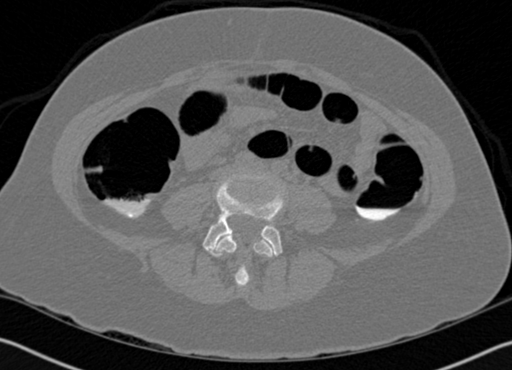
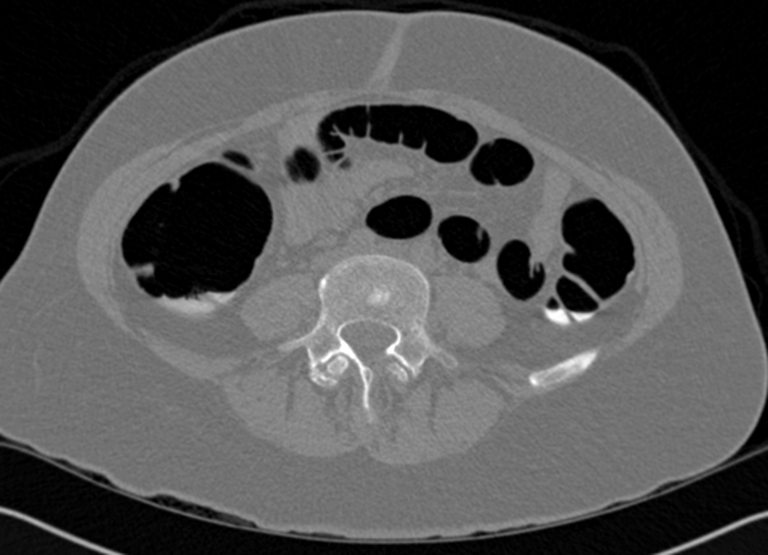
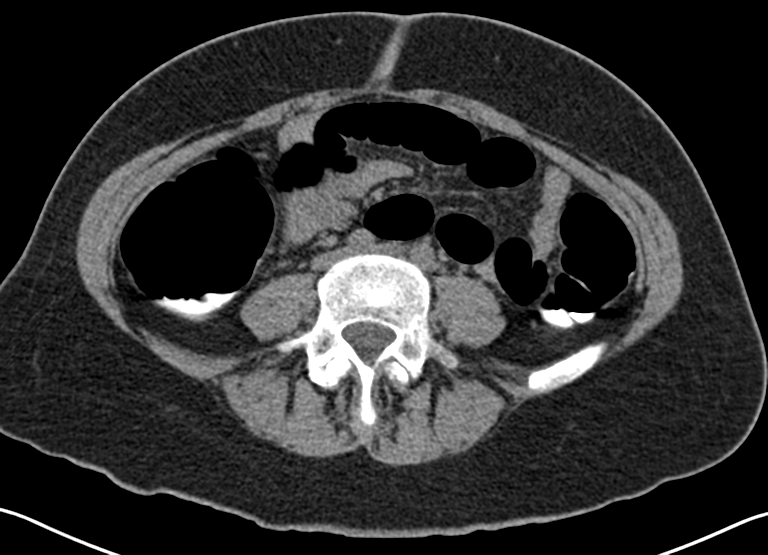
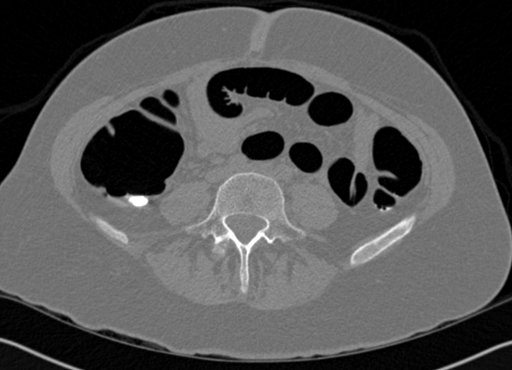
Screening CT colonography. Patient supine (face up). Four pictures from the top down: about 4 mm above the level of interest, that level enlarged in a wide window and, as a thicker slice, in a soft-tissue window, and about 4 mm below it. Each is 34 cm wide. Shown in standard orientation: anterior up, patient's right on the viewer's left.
The slice lies at the iliac crests.
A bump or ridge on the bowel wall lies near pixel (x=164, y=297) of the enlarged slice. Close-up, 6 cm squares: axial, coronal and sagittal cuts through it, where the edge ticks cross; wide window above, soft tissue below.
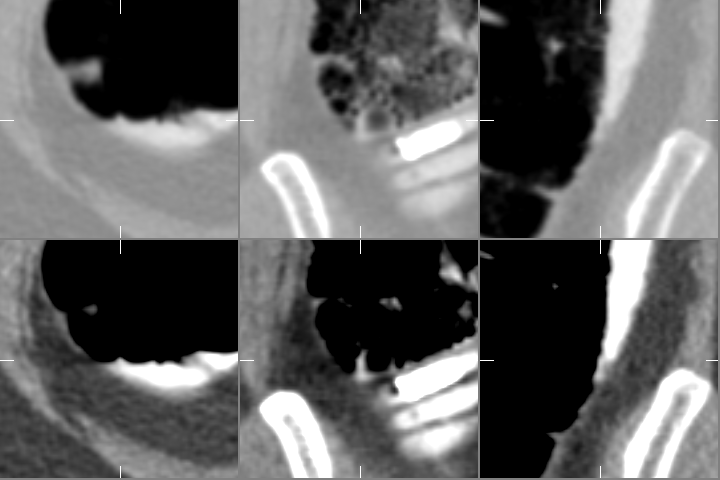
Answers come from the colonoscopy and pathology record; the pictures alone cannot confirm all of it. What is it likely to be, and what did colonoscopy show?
No polyp was recorded on CT colonography or optical colonoscopy, so a look-alike is likely.